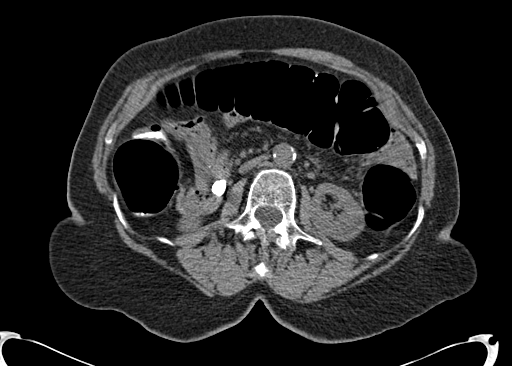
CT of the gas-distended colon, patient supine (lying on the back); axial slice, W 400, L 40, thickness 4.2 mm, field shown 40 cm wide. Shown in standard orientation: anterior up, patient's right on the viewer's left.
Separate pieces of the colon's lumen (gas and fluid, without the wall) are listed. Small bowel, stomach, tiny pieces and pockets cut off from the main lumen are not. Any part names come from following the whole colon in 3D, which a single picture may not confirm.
Positions are pixels; a box gives two corners and an outline is an SVG path.
The slice lies about 5 cm above the iliac crests. Colon lumen: 5 pieces.
1. Colonic loop, on the patient's right: x1=114 y1=132 x2=176 y2=211; 3.9 cm wide; about 5% fluid, tagged (340 HU), up to 9 mm deep, fluid at x1=133 y1=132 x2=157 y2=143.
2. Colonic loop, on the patient's right: x1=182 y1=86 x2=192 y2=98; 0.7 cm wide; no fluid.
3. Colonic loop, across the midline: outline M260 63H280L288 70L308 69L313 74L312 84L322 74L333 77L338 86L332 98L336 106L346 83H360L368 90L363 100L371 98L374 103L358 113L377 109L386 122L387 135L372 150L345 152L337 138L341 130L337 113L331 141L328 146H321L309 137L313 126L297 132L270 116L254 117L251 109L247 114L240 112L235 91L228 109L220 107L217 92L215 107L198 102L196 84L200 76Z; 4.2 cm wide; gas-filled, no fluid.
4. Colonic loop, on the patient's left: x1=364 y1=166 x2=414 y2=219; 3.4 cm wide; gas-filled, no fluid.
5. Colonic loop, on the patient's left: x1=368 y1=217 x2=384 y2=228; 0.6 cm wide; no fluid.